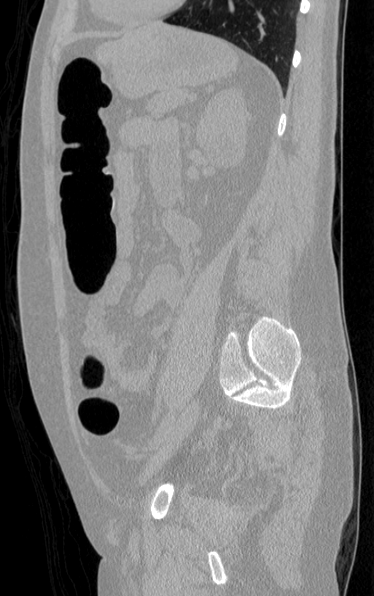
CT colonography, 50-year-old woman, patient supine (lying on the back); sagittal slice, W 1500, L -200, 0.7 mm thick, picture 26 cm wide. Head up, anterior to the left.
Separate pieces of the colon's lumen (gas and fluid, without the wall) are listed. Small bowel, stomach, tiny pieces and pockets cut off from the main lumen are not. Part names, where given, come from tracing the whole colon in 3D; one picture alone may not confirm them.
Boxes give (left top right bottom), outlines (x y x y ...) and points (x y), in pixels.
The plane lies 5 cm left of the midline. 3 separate pieces of colon lumen.
Transverse colon at (58 58 115 292): 3.4 cm wide, gas-filled, no fluid. Sigmoid colon at (79 398 118 433): 2.3 cm wide, no fluid. Junction of the sigmoid and descending colon at (82 358 102 387): 1.4 cm wide, filled with gas.